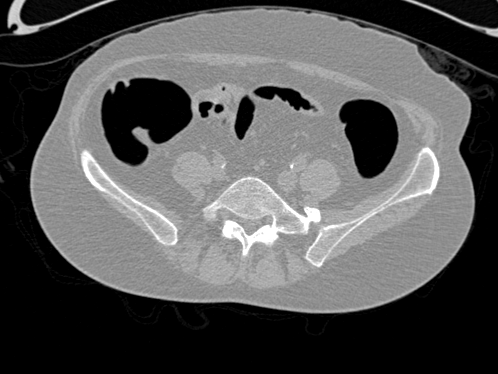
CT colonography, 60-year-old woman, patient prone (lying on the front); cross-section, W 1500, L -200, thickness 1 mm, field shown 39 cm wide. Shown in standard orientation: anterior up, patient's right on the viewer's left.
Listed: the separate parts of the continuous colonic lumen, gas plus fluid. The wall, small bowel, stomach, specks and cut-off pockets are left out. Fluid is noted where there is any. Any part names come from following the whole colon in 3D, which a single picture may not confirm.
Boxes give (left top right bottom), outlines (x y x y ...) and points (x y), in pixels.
Height: about 2 cm below the top of the iliac crests. Colon lumen: 2 pieces.
1. Cecum near the ascending colon, on the patient's right: (102 78 191 164); 4.1 cm wide.
2. Junction of the sigmoid and descending colon, on the patient's left: (340 100 397 177); 3.9 cm wide.
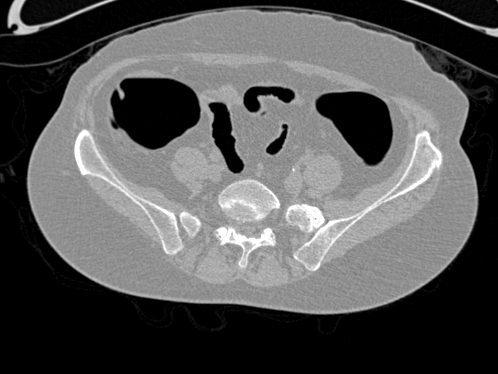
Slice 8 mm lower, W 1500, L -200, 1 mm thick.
2 separate pieces of colon lumen.
1. Cecum, on the patient's right: (111 72 199 148); 5.2 cm wide; fluid fills about 5%, not tagged, about 20 HU, up to 5 mm deep, fluid at (127 72 161 78).
2. Junction of the sigmoid and descending colon, on the patient's left: outline (347 92 374 96 387 108 391 138 387 150 374 164 367 163 333 120 317 109 316 103 323 95); 4.0 cm wide.
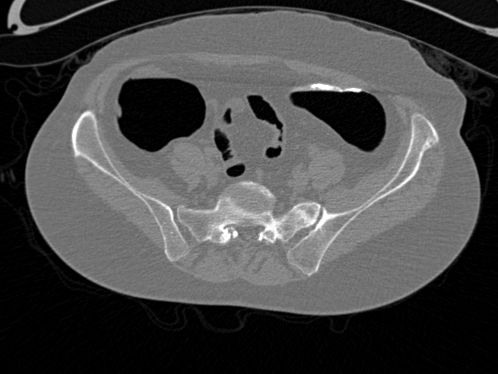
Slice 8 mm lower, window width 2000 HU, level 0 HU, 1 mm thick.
2 separate pieces of colon lumen.
1. Cecum, on the patient's right: (118 66 204 151); 5.3 cm wide; fluid fills about 5%, not tagged, about 10 HU, up to 11 mm deep, fluid at (130 66 170 79).
2. Sigmoid colon near the descending colon, on the patient's left: outline (317 83 359 88 376 99 384 114 384 132 376 146 364 150 348 142 324 120 305 107 294 104 291 97 293 88); 3.9 cm wide; about 10% fluid, tagged (720 HU), up to 8 mm deep, fluid at (292 83 363 92).